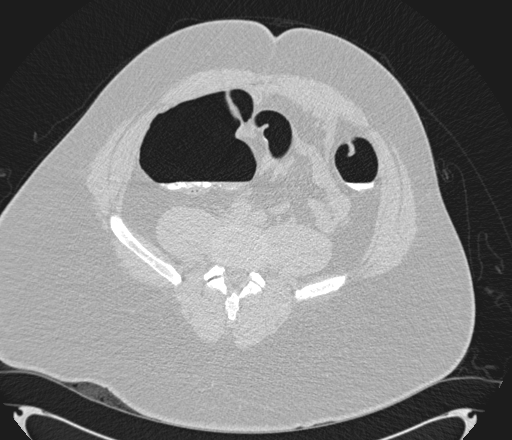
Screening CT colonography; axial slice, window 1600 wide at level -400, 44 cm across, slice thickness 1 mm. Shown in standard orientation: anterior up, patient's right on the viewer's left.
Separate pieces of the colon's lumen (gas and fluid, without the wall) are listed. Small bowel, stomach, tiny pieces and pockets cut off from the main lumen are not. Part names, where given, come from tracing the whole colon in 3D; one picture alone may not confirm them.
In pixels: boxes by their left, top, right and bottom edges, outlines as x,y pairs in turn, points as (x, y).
Position: supine, as the fluid layers on the posterior side.
Level: about 1 cm below the iliac crests. 4 separate pieces of colon lumen.
1. Cecum, on the patient's right: (l=140, t=92, r=255, b=188); 7.2 cm wide; about 5% fluid, tagged (290 HU), up to 7 mm deep, fluid at (l=159, t=181, r=247, b=188).
2. Cecum, near the midline: outline (233,90,241,90,245,92,251,99,252,110,250,116,245,121,242,117,239,108,233,101,231,96,231,91); 1.3 cm wide; gas-filled, no fluid.
3. Sigmoid colon, on the patient's left: outline (263,111,276,112,288,122,290,128,290,142,287,149,279,156,273,155,269,147,269,140,264,134,264,131,269,127,269,124,265,122,259,126,256,123,257,115); 2.0 cm wide; gas only.
4. Junction of the sigmoid and descending colon, on the patient's left: (l=335, t=138, r=377, b=189); 2.8 cm wide; fluid fills about 10%, tagged (580 HU), up to 9 mm deep, fluid at (l=347, t=180, r=372, b=189).
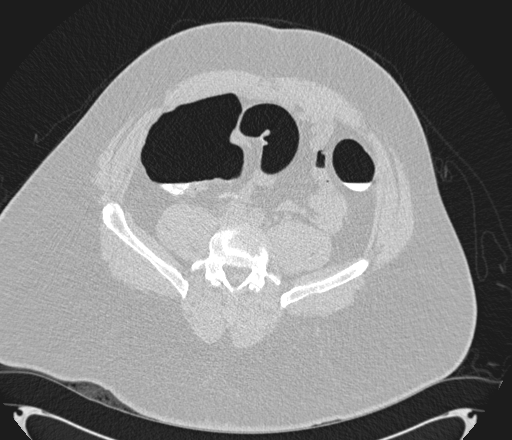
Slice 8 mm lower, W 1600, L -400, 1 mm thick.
The open lumen of the colon shows in 3 places.
1. Cecum, on the patient's right: (l=141, t=94, r=242, b=194); 6.4 cm wide; fluid fills about 5%, tagged bright, near 400 HU, up to 12 mm deep, fluid at (l=158, t=181, r=199, b=194).
2. Sigmoid colon, on the patient's left: outline (261,104,272,104,284,109,294,121,298,135,297,146,289,162,271,173,261,167,263,147,268,144,264,138,271,131,266,128,259,135,253,136,245,134,240,128,245,112); 2.5 cm wide; no fluid.
3. Junction of the sigmoid and descending colon, on the patient's left: (l=333, t=139, r=373, b=190); 3.1 cm wide; about 10% fluid, tagged bright, near 620 HU, up to 9 mm deep, fluid at (l=345, t=181, r=369, b=190).
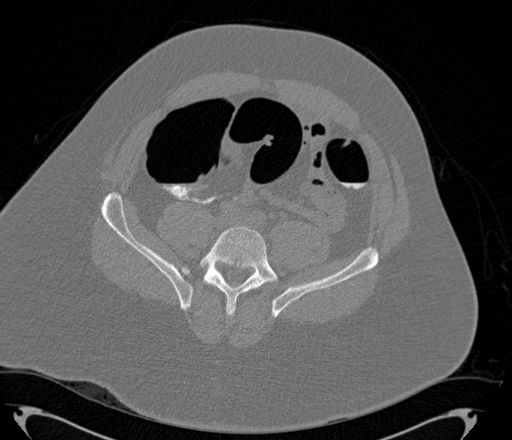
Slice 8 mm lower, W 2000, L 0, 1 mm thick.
3 separate pieces of colon lumen.
1. Cecum, on the patient's right: outline (215,99,233,106,219,140,217,163,191,181,186,196,179,198,149,173,149,140,156,126,172,111); 5.6 cm wide; fluid fills about 5%, contrast-tagged, about 540 HU, up to 15 mm deep, fluid at (l=160, t=182, r=190, b=198).
2. Sigmoid colon, near the midline: outline (257,98,285,106,297,118,301,129,300,145,293,161,277,177,266,182,255,181,251,168,257,152,264,145,270,147,274,136,266,133,258,140,247,142,236,141,230,136,241,106); 3.2 cm wide; gas only.
3. Junction of the sigmoid and descending colon, on the patient's left: (l=326, t=139, r=367, b=188); 3.0 cm wide; about 10% fluid, tagged bright, near 550 HU, up to 7 mm deep, fluid at (l=342, t=181, r=365, b=188).